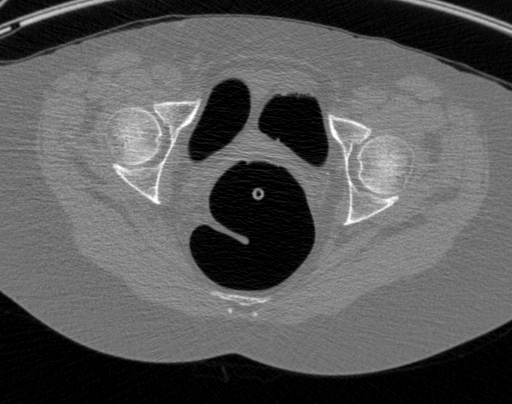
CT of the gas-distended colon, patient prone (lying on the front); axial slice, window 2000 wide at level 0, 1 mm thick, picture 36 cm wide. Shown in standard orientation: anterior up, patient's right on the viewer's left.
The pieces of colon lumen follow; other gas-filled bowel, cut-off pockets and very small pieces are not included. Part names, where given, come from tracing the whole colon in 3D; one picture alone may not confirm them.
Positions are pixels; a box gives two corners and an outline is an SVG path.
The slice lies about 13 cm below the iliac crests. 3 separate pieces of colon lumen.
1. Colon, near the midline: outline M232 80L241 82L248 91L249 108L245 121L220 148L206 153L204 158L193 159L191 157L196 155L191 153L201 152L190 150V141L193 140V133L200 125L198 123L203 112L210 103V96L216 91L213 89Z; 2.8 cm wide; gas only.
2. Colon, across the midline: x1=190 y1=162 x2=313 y2=289; 5.3 cm wide; filled with gas.
3. Colon, on the patient's left: outline M286 81L303 83L315 93L313 99L320 111L322 133L327 145L326 155L320 163L306 160L278 136L273 138L259 127V119L266 105L279 96L274 93L275 88Z; 3.5 cm wide; almost all gas.
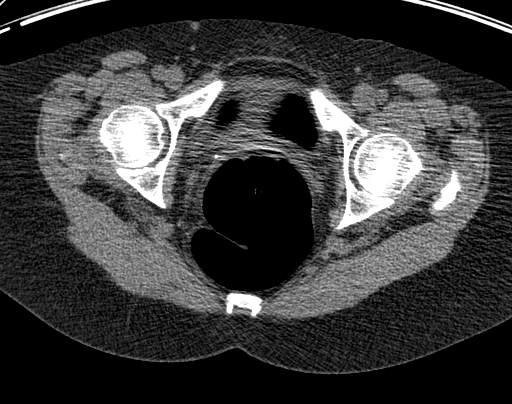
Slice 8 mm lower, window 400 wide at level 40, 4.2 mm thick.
The open lumen of the colon shows in 2 places.
1. Colon, across the midline: x1=193 y1=158 x2=311 y2=288; 6.0 cm wide; gas-filled, no fluid.
2. Colon, on the patient's left: outline M292 102H296L292 103L295 105H299L298 106L302 109L299 111L304 112V114L307 116V120L310 124L309 127L312 129L310 131L313 133L311 139L308 141H300L295 139L298 138L296 136H292L288 129L285 127L287 125L282 120L285 116V109L290 106Z; 1.5 cm wide; filled with gas.
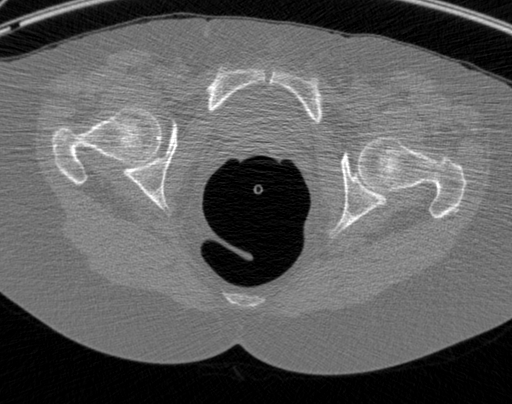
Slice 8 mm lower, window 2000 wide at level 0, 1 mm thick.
Colon lumen: one piece.
1. Colon, across the midline: x1=202 y1=156 x2=309 y2=285; 6.3 cm wide; no fluid.